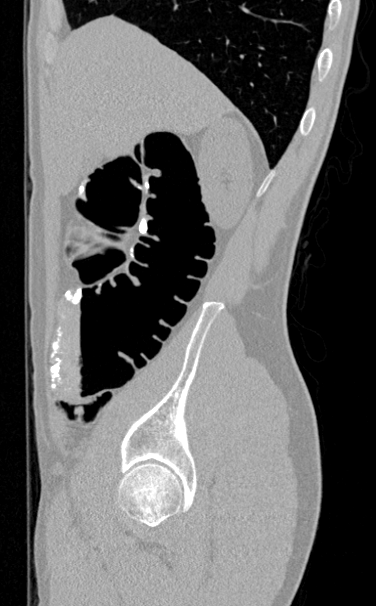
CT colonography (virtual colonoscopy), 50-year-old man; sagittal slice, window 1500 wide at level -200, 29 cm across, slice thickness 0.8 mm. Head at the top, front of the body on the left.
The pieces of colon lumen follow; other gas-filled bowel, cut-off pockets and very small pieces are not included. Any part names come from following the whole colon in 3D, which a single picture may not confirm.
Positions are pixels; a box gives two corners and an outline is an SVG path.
Position: prone (face down), as the fluid layers on the front side.
The plane lies 8 cm right of the midline. Colon lumen: 3 pieces.
1. Stretch from the ascending colon to the cecum: outline M156 132L175 135L190 155L208 217L203 225L214 234L213 254L193 256L206 263V271L185 276L199 282L189 300L172 296L186 307L179 320L173 326L157 320L170 330L163 340L151 335L161 344L158 351L150 358L141 351L145 363L139 368L128 354L116 352L132 367L129 379L82 399L59 394L51 381L53 326L71 302L69 290L96 286L100 295L107 280L117 286L114 277L121 273L139 287L130 263L149 265L135 257V246L150 247L140 236L160 241L140 226L143 219H154L147 211V200L157 197L149 178L162 175L144 158L145 138Z; 5.2 cm wide; 15% of it is fluid, near 120 HU, up to 28 mm deep, fluid at x1=140 y1=220 x2=147 y2=232 and x1=51 y1=286 x2=86 y2=399.
2. Transverse colon: outline M108 249L121 251L125 259L92 283L86 284L82 282L79 271L72 264L73 262L97 254L104 255L105 251Z; 1.9 cm wide; gas only.
3. Transverse colon near the right colic (hepatic) flexure: x1=76 y1=157 x2=141 y2=232; 3.9 cm wide; gas-filled; some tagged residue lies along the wall.